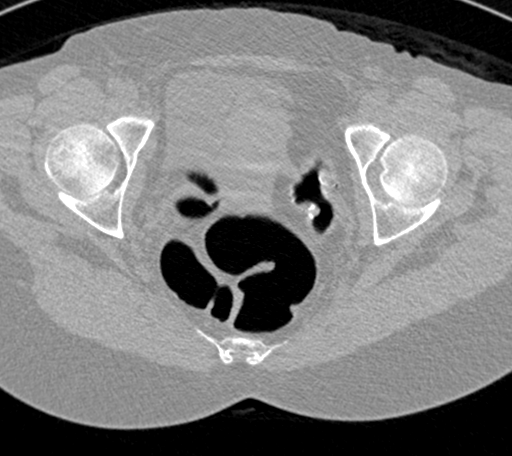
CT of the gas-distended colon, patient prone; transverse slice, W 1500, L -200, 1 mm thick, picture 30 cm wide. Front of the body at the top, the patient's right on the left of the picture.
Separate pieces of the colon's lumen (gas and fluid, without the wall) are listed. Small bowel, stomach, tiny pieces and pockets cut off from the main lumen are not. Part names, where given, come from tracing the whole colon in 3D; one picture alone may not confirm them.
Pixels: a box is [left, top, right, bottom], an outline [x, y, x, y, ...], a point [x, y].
The slice lies about 13 cm below the iliac crests. The open lumen of the colon shows in 3 places.
1. Sigmoid colon, on the patient's right: outline [172, 241, 185, 245, 191, 251, 197, 262, 213, 278, 218, 289, 227, 287, 231, 294, 231, 305, 225, 319, 221, 320, 212, 314, 215, 294, 204, 307, 199, 307, 186, 302, 169, 286, 162, 272, 161, 257, 164, 248]; 2.1 cm wide; gas only.
2. Rectum near the sigmoid colon, near the midline: outline [233, 217, 264, 219, 280, 225, 301, 242, 313, 260, 311, 288, 300, 301, 289, 304, 291, 317, 274, 329, 245, 330, 234, 324, 245, 297, 239, 283, 247, 277, 269, 273, 276, 266, 274, 260, 260, 260, 232, 273, 218, 267, 208, 253, 209, 229, 221, 219]; 3.1 cm wide; no fluid.
3. Sigmoid colon, on the patient's left: outline [313, 171, 316, 173, 320, 197, 330, 206, 331, 211, 329, 222, 323, 229, 320, 229, 314, 224, 315, 217, 317, 217, 321, 212, 319, 205, 314, 200, 309, 198, 297, 200, 296, 188, 302, 183, 305, 177]; 1.1 cm wide; gas, with bright residue at its wall.